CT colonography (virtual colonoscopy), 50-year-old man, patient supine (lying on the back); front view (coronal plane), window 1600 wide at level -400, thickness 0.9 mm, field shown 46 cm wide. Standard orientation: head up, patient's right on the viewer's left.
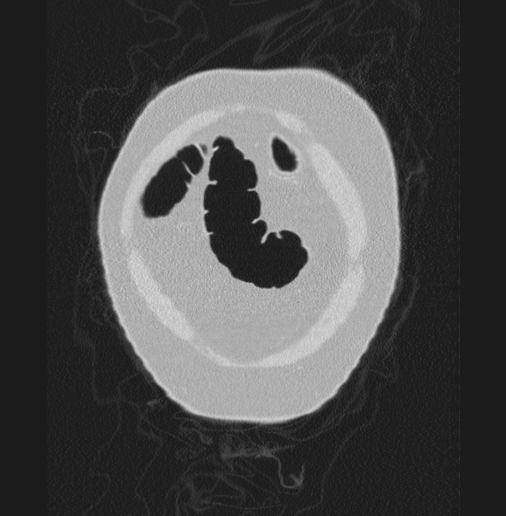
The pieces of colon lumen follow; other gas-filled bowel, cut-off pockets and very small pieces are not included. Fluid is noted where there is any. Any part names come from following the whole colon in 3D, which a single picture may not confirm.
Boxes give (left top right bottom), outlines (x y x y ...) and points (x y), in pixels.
2 separate pieces of colon lumen.
| Part | Side | Place | Width |
| --- | --- | --- | --- |
| transverse colon | on the patient's right | outline (190 146 196 148 201 157 200 168 193 173 182 161 190 175 189 181 184 181 186 190 183 195 164 215 148 216 143 202 147 187 165 163 176 158 179 151) | 3.1 cm |
| transverse colon | across the midline | outline (220 137 231 141 242 158 253 165 256 181 246 190 254 191 259 201 258 216 250 223 260 220 265 224 259 242 263 244 273 232 281 239 281 231 286 230 299 238 306 252 306 260 294 278 283 285 265 287 235 277 212 249 210 235 214 232 207 229 205 215 209 210 205 209 204 198 207 187 218 182 210 179 209 171 219 148 213 146 214 142) | 4.3 cm |